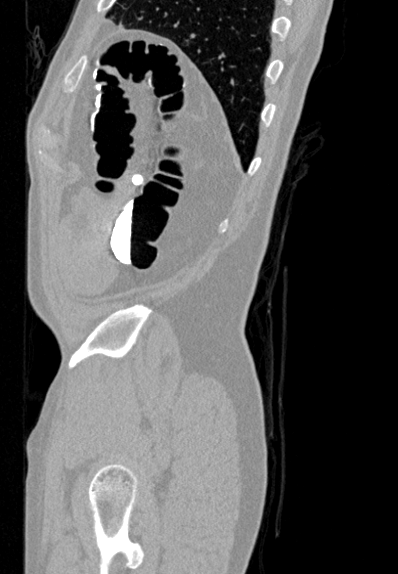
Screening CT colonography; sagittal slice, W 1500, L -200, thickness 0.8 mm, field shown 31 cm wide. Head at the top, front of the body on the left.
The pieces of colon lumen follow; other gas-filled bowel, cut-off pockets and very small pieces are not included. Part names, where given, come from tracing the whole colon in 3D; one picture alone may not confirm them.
Positions are pixels; a box gives two corners and an outline is an SVG path.
The fluid lies against the front wall of the bowel, so the patient is prone.
The plane lies 11 cm left of the midline. 6 separate pieces of colon lumen.
| Part | Place | Width | Content |
| --- | --- | --- | --- |
| transverse colon near the splenic flexure | x1=91 y1=70 x2=135 y2=177 | 3.0 cm | 5% of it is fluid, tagged (700 HU), fluid at x1=96 y1=85 x2=102 y2=90, x1=95 y1=93 x2=101 y2=108 and x1=91 y1=112 x2=99 y2=130 |
| transverse colon | x1=96 y1=181 x2=112 y2=191 | 0.8 cm | filled with gas |
| descending colon running into the splenic flexure | outline M123 41L128 42L129 53L133 50L134 42L143 41L145 54L149 53V45H154L165 47L167 55L175 56L174 64L179 68L177 75L182 79L178 91L182 93L179 108L161 110L163 100L177 92L157 96L155 87L148 84L149 80H153L152 70H147L143 78L136 82L131 72L125 78L115 66L101 63L100 60L108 49Z | 2.0 cm | almost all gas |
| descending colon | outline M149 182L176 192L177 199L173 205H161L167 213L165 224L156 238L144 241L155 248V256L147 267H138L118 259L110 240L124 207L132 198L142 195Z | 3.3 cm | fluid fills about 30%, tagged (2770 HU), up to 20 mm deep, fluid at x1=110 y1=198 x2=134 y2=263 |
| descending colon | x1=154 y1=174 x2=181 y2=188 | 0.6 cm | gas only |
| descending colon | x1=160 y1=161 x2=181 y2=175 | 0.9 cm | gas-filled, no fluid |